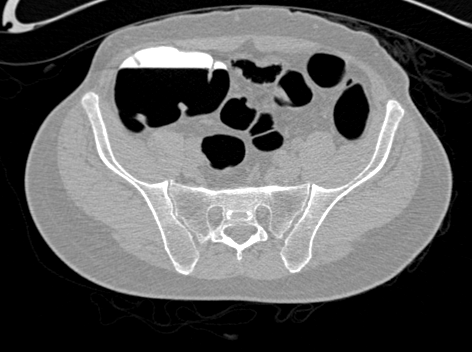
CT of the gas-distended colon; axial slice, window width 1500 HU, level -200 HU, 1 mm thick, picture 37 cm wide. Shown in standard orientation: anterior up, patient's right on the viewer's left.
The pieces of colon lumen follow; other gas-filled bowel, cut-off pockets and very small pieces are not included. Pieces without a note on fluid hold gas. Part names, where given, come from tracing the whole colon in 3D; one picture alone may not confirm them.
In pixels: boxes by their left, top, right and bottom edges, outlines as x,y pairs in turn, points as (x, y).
Patient prone (lying on the front): fluid settles along the anterior wall.
The slice lies about 6 cm below the iliac crests. 7 separate pieces of colon lumen.
| Part | Side | Place | Width | Content |
| --- | --- | --- | --- | --- |
| colonic loop | on the patient's right | (l=115, t=47, r=228, b=131) | 5.2 cm | fluid fills about 25%, tagged (740 HU), up to 20 mm deep, fluid at (l=120, t=47, r=225, b=71) |
| colonic loop | near the midline | (l=202, t=135, r=244, b=168) | 2.4 cm | gas |
| colonic loop | near the midline | outline (262,114,269,115,272,122,270,126,271,128,252,135,250,131,259,121) | 1.0 cm | gas |
| colonic loop | near the midline | (l=253, t=132, r=282, b=150) | 1.3 cm | gas |
| colonic loop | on the patient's left | outline (290,71,299,73,304,83,310,90,311,97,308,102,301,105,292,105,293,102,279,83,281,78) | 1.7 cm | gas |
| colonic loop | on the patient's left | (l=308, t=54, r=344, b=86) | 2.5 cm | gas |
| colonic loop | on the patient's left | (l=334, t=84, r=368, b=138) | 2.6 cm | gas |